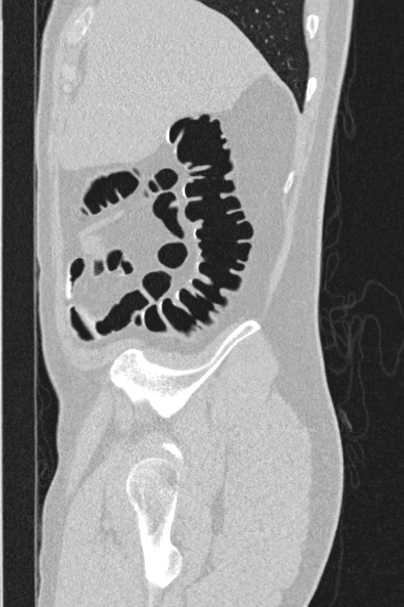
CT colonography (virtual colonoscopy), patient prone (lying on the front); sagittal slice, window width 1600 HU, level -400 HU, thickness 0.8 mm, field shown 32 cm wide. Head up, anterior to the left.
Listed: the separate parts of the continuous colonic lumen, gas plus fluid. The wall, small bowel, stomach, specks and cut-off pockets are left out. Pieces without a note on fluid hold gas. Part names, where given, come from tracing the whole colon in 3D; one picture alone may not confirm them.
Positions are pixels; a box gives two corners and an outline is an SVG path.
The plane lies 11 cm right of the midline. Colon lumen: 3 pieces.
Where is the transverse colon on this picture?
Outline M119 172H128L131 174L137 180L136 186L125 197L114 187V192L118 200L112 203L106 199V205L104 206L99 203V211L93 213L84 201L92 184L97 179L102 177L106 178L109 175Z, 1.7 cm wide.
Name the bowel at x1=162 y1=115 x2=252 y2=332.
Stretch from the right colic (hepatic) flexure to the cecum-ascending junction, 3.1 cm wide, a little fluid, up to 5 mm deep, fluid at x1=166 y1=134 x2=171 y2=142, x1=187 y1=279 x2=193 y2=286 and x1=175 y1=291 x2=180 y2=298.
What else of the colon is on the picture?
Cecum, outline M153 305H155L156 312L164 324V330H150L146 325L145 313L147 309Z, 1.2 cm wide.